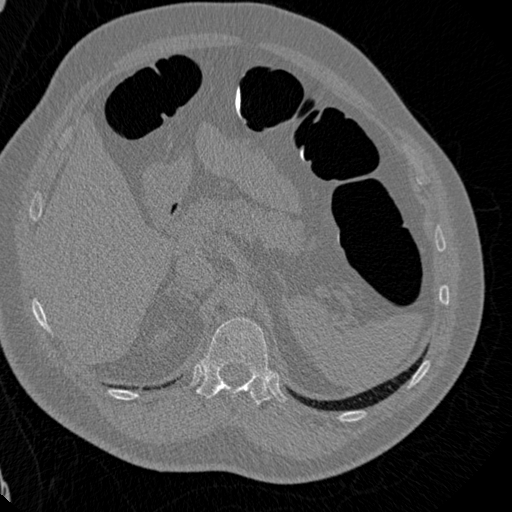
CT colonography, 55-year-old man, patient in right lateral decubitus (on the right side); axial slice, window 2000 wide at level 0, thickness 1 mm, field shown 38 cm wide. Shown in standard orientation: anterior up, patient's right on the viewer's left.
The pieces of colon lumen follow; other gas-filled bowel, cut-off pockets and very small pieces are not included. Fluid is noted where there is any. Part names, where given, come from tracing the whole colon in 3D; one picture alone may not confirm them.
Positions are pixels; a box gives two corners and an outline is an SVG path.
Level: about 15 cm above the top of the iliac crests. 5 separate pieces of colon lumen.
| Part | Side | Place | Width | Content |
| --- | --- | --- | --- | --- |
| hepatic flexure | on the patient's right | outline M173 55L185 56L198 66L201 82L196 92L171 116L162 112V123L143 136L129 139L116 132L105 115L110 94L145 67L159 75L156 62Z | 4.1 cm | gas |
| transverse colon | near the midline | x1=235 y1=66 x2=303 y2=131 | 4.2 cm | under 5% fluid, tagged bright, near 1500 HU, up to 4 mm deep, fluid at x1=235 y1=88 x2=240 y2=113 |
| transverse colon | on the patient's left | x1=294 y1=107 x2=379 y2=180 | 4.5 cm | gas |
| transverse colon | on the patient's left | x1=298 y1=99 x2=313 y2=116 | 0.7 cm | gas |
| left colic (splenic) flexure | on the patient's left | outline M371 178L385 188L400 213L401 226L408 230L418 250L420 287L417 297L407 305L395 304L368 283L351 266L340 243V229L331 207L333 192L340 185Z | 4.7 cm | gas |